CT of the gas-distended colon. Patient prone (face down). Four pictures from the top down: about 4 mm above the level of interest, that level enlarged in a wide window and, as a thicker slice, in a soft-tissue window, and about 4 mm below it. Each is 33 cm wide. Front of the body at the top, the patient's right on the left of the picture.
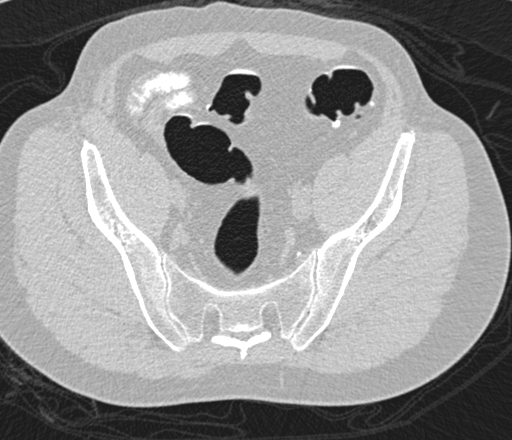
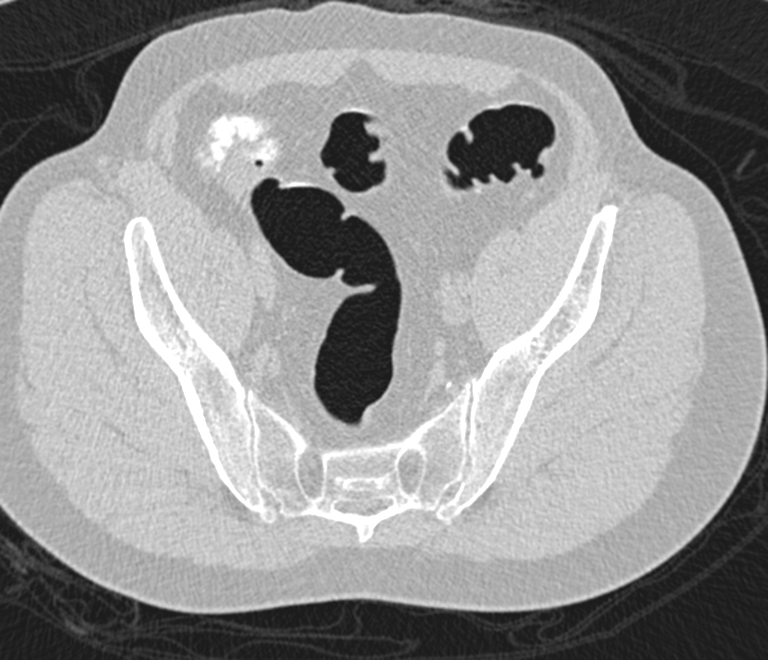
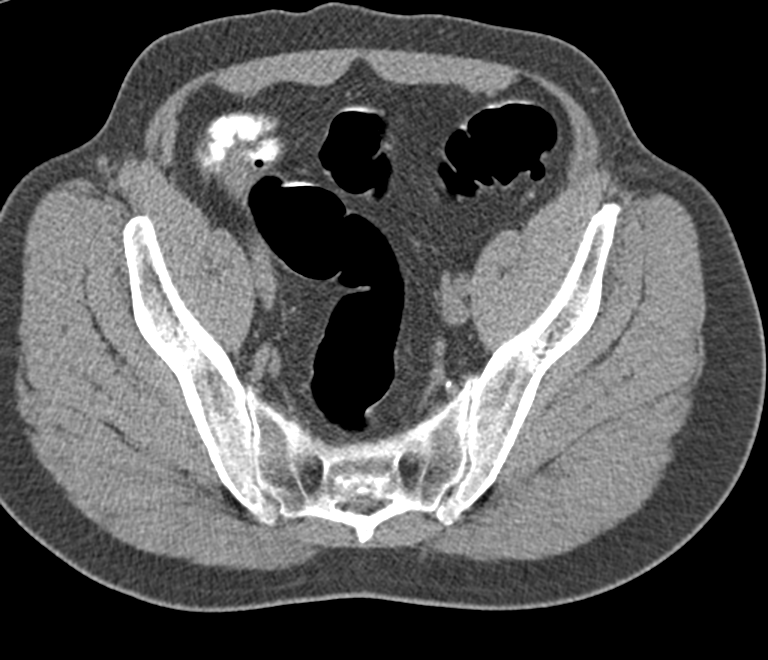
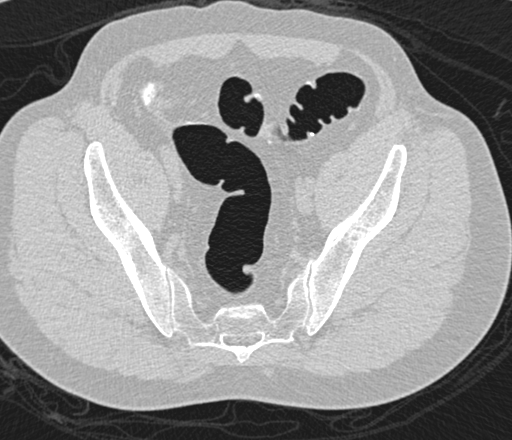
Level: about 9 cm below the iliac crests.
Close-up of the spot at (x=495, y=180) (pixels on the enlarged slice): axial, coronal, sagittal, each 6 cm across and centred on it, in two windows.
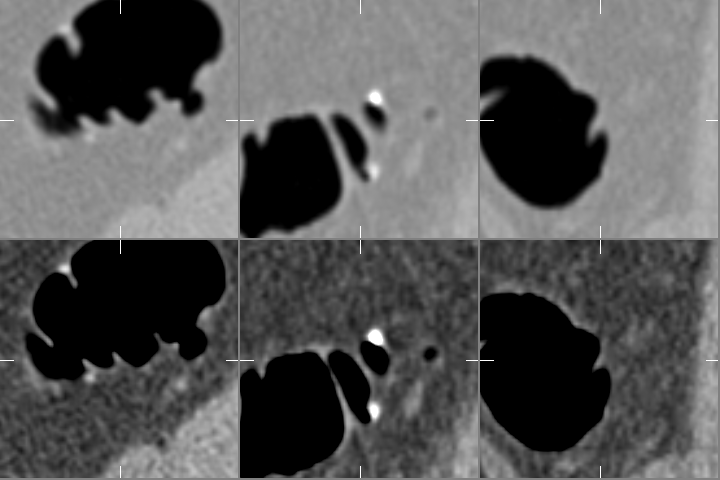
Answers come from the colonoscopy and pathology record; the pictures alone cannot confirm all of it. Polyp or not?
No polyp was recorded on CT or at colonoscopy, so this is likely a fold or residue.